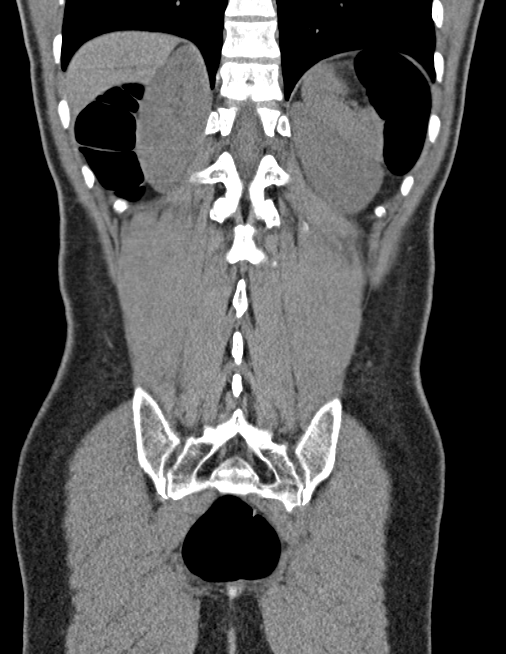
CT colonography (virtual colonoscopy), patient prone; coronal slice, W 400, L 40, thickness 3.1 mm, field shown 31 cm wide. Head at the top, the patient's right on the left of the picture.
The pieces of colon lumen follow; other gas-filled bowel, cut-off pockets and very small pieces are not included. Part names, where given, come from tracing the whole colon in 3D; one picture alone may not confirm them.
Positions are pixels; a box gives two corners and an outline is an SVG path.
The open lumen of the colon shows in 5 places.
Loop of colon, on the patient's right, at x1=77 y1=103 x2=134 y2=149: 2.4 cm wide, gas-filled, no fluid. Loop of colon, on the patient's right, at outline M81 149L97 151L103 154L133 153L141 175L140 182L132 186L107 187L85 151Z: 2.0 cm wide, no fluid. Loop of colon, on the patient's right, at x1=100 y1=89 x2=136 y2=110: 0.8 cm wide, gas-filled, no fluid. Loop of colon, near the midline, at x1=184 y1=499 x2=277 y2=579: 4.3 cm wide, gas only. Loop of colon, on the patient's left, at outline M368 51L400 57L425 85L428 106L422 140L413 161L401 171L392 169L385 154L387 123L393 117L380 113L370 87L358 72V57Z: 3.2 cm wide, gas only.